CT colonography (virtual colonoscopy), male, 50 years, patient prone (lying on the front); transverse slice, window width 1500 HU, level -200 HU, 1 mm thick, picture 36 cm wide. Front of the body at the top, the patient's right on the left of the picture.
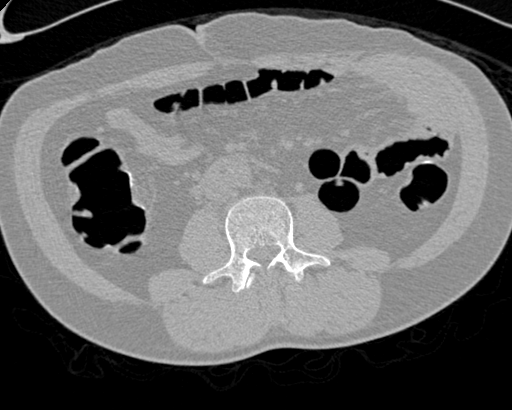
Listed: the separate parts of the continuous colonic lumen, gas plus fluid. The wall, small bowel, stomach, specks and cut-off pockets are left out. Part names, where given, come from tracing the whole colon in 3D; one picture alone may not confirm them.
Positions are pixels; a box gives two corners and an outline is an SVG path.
Level: about 5 cm above the top of the iliac crests. 4 separate pieces of colon lumen.
1. Cecum, on the patient's right: outline M81 138L94 139L97 141V145L81 154L69 163L64 164L62 161L64 151L73 142Z; 1.1 cm wide; no fluid.
2. Cecum near the ascending colon, on the patient's right: outline M108 149L119 160L117 169L127 175L130 203L143 211L144 225L138 233L129 232L113 244L104 243L98 247L88 243L85 240L88 234L83 230L79 232L73 225V216L90 219L93 213L84 207L73 209L82 194L70 173Z; 3.3 cm wide; gas-filled; some tagged residue lies along the wall.
3. Cecum-ascending junction, on the patient's right: x1=120 y1=242 x2=139 y2=252; 0.5 cm wide; filled with gas.
4. Descending colon, on the patient's left: outline M427 164L434 165L444 172L446 176L445 187L441 194L432 202L421 196L420 201L416 203L417 208L413 210L403 201L400 193L412 182L414 169L420 165Z; 2.3 cm wide; gas only.